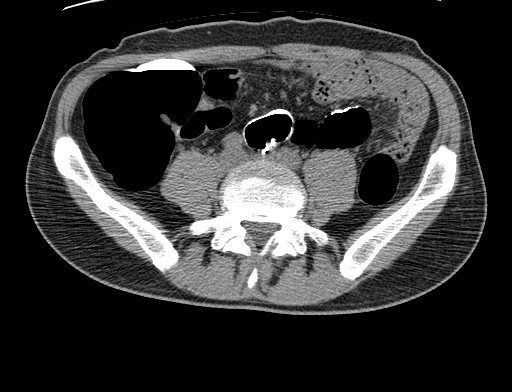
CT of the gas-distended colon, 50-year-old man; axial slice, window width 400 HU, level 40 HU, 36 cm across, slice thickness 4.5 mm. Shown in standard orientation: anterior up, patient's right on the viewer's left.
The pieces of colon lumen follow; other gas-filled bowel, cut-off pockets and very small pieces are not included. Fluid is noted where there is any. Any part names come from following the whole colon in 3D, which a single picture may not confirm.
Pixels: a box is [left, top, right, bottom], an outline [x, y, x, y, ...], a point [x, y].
Patient prone: fluid settles along the anterior wall.
Level: about 2 cm below the top of the iliac crests. Colon lumen: 2 pieces.
1. Cecum, on the patient's right: outline [159, 60, 190, 65, 199, 79, 200, 91, 182, 121, 163, 110, 158, 112, 158, 123, 172, 137, 164, 166, 152, 183, 139, 188, 125, 187, 117, 179, 134, 168, 112, 170, 104, 166, 88, 139, 87, 127, 102, 127, 105, 120, 86, 119, 85, 97, 95, 83, 111, 74, 127, 73]; 4.2 cm wide; about 5% fluid, contrast-tagged, about 1210 HU, up to 10 mm deep, fluid at [129, 60, 193, 73].
2. Junction of the sigmoid and descending colon, on the patient's left: [360, 156, 396, 203]; 2.4 cm wide.
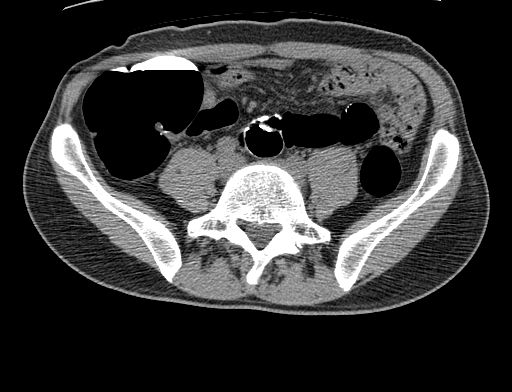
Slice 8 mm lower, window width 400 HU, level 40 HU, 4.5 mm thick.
The open lumen of the colon shows in 2 places.
1. Cecum, on the patient's right: [84, 57, 202, 177]; 4.9 cm wide; fluid fills about 10%, tagged bright, near 1200 HU, up to 12 mm deep, fluid at [112, 57, 196, 73].
2. Junction of the sigmoid and descending colon, on the patient's left: [361, 148, 399, 194]; 2.6 cm wide.
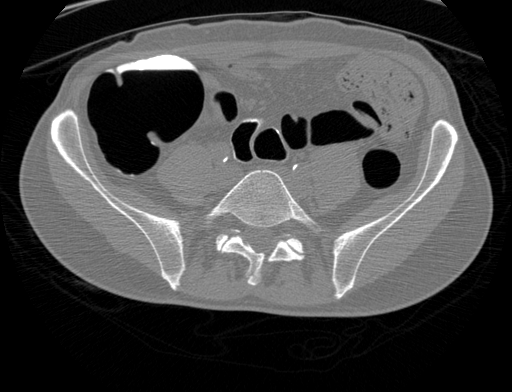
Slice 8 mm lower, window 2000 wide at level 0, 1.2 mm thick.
2 separate pieces of colon lumen.
1. Cecum, on the patient's right: [88, 55, 203, 173]; 5.3 cm wide; 10% of it is fluid, contrast-tagged, about 1240 HU, up to 14 mm deep, fluid at [106, 55, 196, 74].
2. Junction of the sigmoid and descending colon, on the patient's left: [363, 150, 399, 187]; 2.5 cm wide.